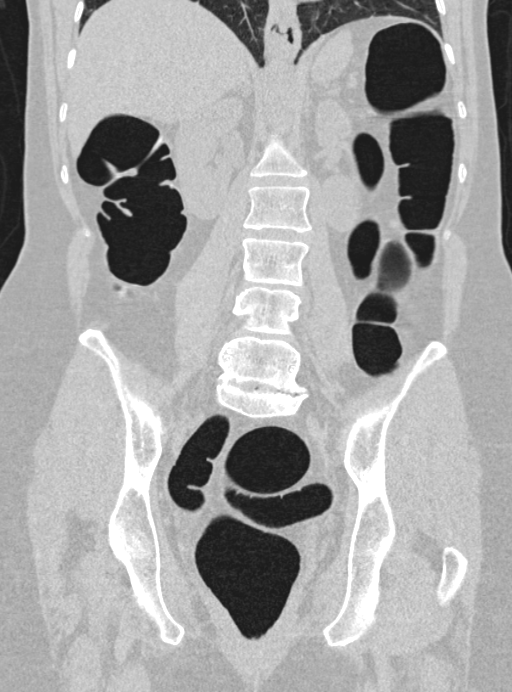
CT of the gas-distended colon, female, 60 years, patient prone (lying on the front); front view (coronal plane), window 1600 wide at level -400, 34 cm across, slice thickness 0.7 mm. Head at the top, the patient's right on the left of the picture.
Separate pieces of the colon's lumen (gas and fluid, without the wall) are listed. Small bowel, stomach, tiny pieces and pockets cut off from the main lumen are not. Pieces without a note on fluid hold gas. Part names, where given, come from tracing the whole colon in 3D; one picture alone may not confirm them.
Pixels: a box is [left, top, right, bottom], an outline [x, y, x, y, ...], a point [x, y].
Colon lumen: 11 pieces.
1. Loop of colon, on the patient's right: outline [117, 116, 137, 118, 157, 130, 157, 138, 143, 160, 162, 145, 167, 147, 168, 153, 159, 160, 170, 158, 175, 175, 157, 184, 178, 193, 182, 206, 179, 213, 185, 218, 185, 228, 168, 252, 165, 269, 145, 285, 118, 278, 111, 271, 109, 246, 97, 218, 99, 213, 108, 221, 111, 219, 102, 207, 104, 202, 113, 203, 130, 218, 133, 215, 121, 205, 126, 197, 110, 198, 104, 191, 119, 179, 134, 178, 141, 164, 120, 170, 102, 158, 109, 179, 100, 185, 88, 183, 77, 167, 92, 131, 104, 119]; 4.0 cm wide.
2. Rectum, near the midline: [196, 517, 299, 637]; 5.4 cm wide.
3. Loop of colon, near the midline: [226, 427, 309, 492]; 4.3 cm wide.
4. Loop of colon, on the patient's left: [348, 221, 378, 278]; 1.9 cm wide.
5. Loop of colon, on the patient's left: [353, 324, 401, 374]; 3.0 cm wide.
6. Loop of colon, on the patient's left: [354, 134, 382, 186]; 1.7 cm wide.
7. Loop of colon, on the patient's left: [357, 294, 395, 321]; 1.6 cm wide.
8. Loop of colon, on the patient's left: [366, 23, 444, 111]; 5.0 cm wide.
9. Loop of colon, on the patient's left: [379, 243, 410, 287]; 1.9 cm wide; a trace of fluid.
10. Loop of colon, on the patient's left: [390, 114, 453, 229]; 3.5 cm wide.
11. Loop of colon, on the patient's left: [406, 234, 433, 265]; 1.4 cm wide.